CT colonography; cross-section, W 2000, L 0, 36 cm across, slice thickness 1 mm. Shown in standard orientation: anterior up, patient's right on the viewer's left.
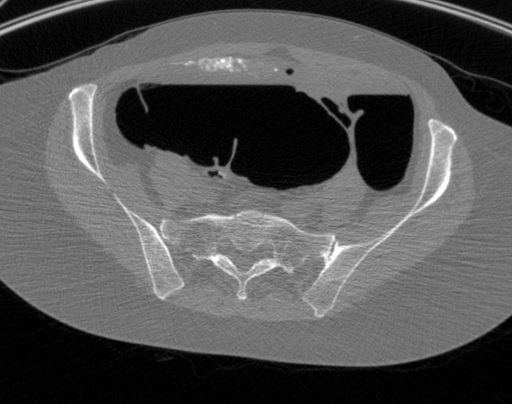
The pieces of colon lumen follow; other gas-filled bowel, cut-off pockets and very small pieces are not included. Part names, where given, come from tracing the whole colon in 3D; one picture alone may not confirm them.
In pixels: boxes by their left, top, right and bottom edges, outlines as x,y pairs in turn, points as (x, y).
Position: prone (face down), as the fluid layers on the anterior side.
Level: about 4 cm below the top of the iliac crests. 2 separate pieces of colon lumen.
Colonic loop, across the midline, at (l=116, t=59, r=348, b=188): 6.7 cm wide, about 15% fluid, up to 21 mm deep, fluid at (l=142, t=59, r=287, b=88). Colonic loop, on the patient's left, at (l=341, t=77, r=412, b=189): 3.9 cm wide, about 15% fluid, untagged (-10 HU), up to 14 mm deep, fluid at (l=341, t=77, r=407, b=96).